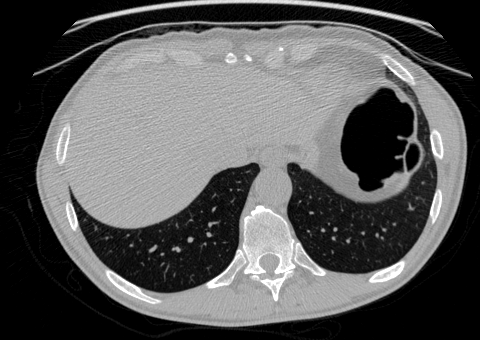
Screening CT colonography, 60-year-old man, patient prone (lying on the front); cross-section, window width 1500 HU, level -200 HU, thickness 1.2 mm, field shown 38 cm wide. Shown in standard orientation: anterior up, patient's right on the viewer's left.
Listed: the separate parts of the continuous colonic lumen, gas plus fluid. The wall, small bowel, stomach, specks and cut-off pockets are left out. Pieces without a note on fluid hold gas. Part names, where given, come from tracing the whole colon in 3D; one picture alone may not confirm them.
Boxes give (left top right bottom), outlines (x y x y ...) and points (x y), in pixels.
Height: about 22 cm above the iliac crests. 2 separate pieces of colon lumen.
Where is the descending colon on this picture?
On the patient's left, (406 144 418 169), 0.9 cm wide.
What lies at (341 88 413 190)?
Left colic (splenic) flexure, 4.3 cm wide.